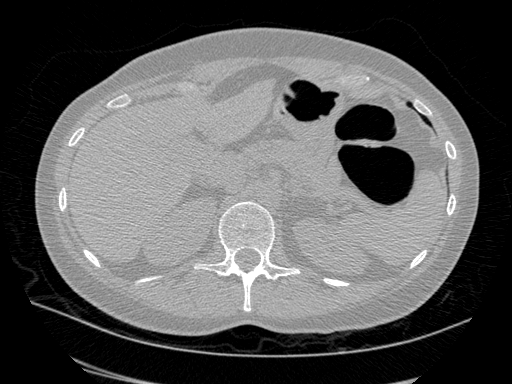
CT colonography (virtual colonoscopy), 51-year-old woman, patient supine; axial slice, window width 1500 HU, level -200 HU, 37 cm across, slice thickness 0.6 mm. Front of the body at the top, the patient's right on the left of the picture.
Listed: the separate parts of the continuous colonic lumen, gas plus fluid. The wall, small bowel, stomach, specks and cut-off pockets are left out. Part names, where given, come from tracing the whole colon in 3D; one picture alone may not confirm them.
Boxes give (left top right bottom), outlines (x y x y ...) and points (x y), in pixels.
Level: about 13 cm above the top of the iliac crests. The open lumen of the colon shows in 2 places.
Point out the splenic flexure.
On the patient's left, (335 105 394 140), 2.4 cm wide, gas-filled, no fluid; descending colon running into the splenic flexure, on the patient's left, (338 145 413 204), 3.9 cm wide, no fluid.